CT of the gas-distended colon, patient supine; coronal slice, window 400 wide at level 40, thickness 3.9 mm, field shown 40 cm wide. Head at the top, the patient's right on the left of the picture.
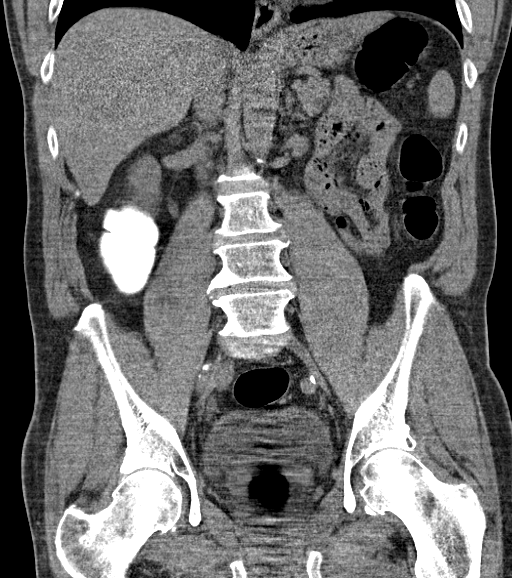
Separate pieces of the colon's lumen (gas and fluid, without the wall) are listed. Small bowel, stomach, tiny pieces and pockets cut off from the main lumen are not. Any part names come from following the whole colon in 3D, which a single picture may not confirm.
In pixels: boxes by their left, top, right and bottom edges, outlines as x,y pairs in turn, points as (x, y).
Colon lumen: 6 pieces.
1. Ascending colon, on the patient's right: (l=101, t=208, r=157, b=291); 3.8 cm wide; filled with fluid, tagged bright, near 760 HU.
2. Sigmoid colon near the rectum, near the midline: (l=235, t=370, r=286, b=405); 2.7 cm wide; no fluid.
3. Rectum, near the midline: outline (270,481,283,485,282,487,278,488,280,489,280,491,274,493,273,496,278,497,267,497,263,493,264,492,258,487,262,484,259,483,268,483); 1.0 cm wide; no fluid.
4. Descending colon running into the splenic flexure, on the patient's left: outline (393,20,419,27,425,40,412,63,403,57,400,59,406,68,402,74,389,85,375,89,359,76,356,68,358,55,364,50,366,40); 3.4 cm wide; no fluid.
5. Descending colon, on the patient's left: (l=401, t=138, r=440, b=178); 2.7 cm wide; no fluid.
6. Descending colon, on the patient's left: (l=404, t=198, r=436, b=237); 2.0 cm wide; gas-filled, no fluid.